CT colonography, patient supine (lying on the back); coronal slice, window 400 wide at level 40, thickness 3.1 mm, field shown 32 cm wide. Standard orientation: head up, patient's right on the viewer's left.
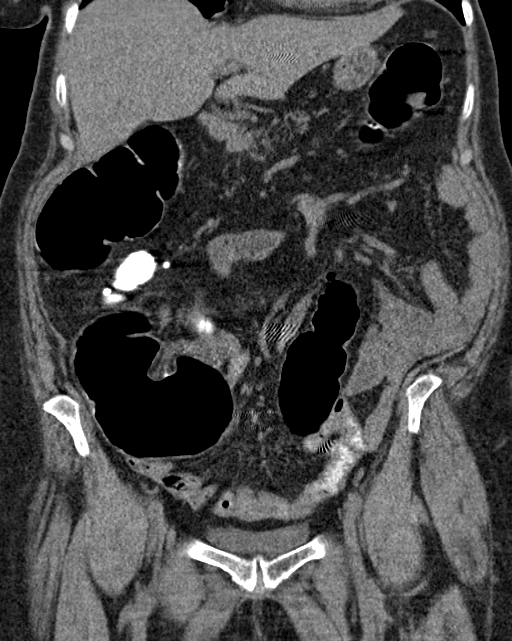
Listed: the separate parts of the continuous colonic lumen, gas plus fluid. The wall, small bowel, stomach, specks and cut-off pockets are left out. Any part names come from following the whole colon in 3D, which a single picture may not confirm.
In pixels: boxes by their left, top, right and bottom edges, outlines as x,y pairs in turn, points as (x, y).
Colon lumen: 6 pieces.
1. Colonic loop, on the patient's right: outline (154,128,168,134,175,150,172,190,167,196,159,187,153,191,161,206,156,222,141,234,130,236,125,232,118,240,103,236,99,245,105,252,93,264,52,263,47,257,53,256,38,242,37,230,53,194,79,170,100,179,95,165,119,148,125,148,136,164,146,168,147,162,131,141); 4.0 cm wide; filled with gas.
2. Colonic loop, on the patient's right: outline (124,315,139,317,144,327,106,337,150,339,157,345,144,371,146,379,163,383,179,373,179,360,192,360,214,371,225,385,230,404,227,420,217,437,198,451,129,452,113,442,98,419,98,403,82,382,77,356,88,330,110,317); 4.8 cm wide; gas-filled, no fluid.
3. Colonic loop, on the patient's right: (l=115, t=255, r=153, b=289); 1.7 cm wide; filled with fluid, contrast-tagged, about 1860 HU.
4. Colonic loop, on the patient's left: outline (337,284,350,290,357,315,352,332,338,344,344,354,343,367,335,377,337,389,326,415,313,428,298,429,287,419,281,403,284,366,295,340,316,332,314,317,320,310,321,298); 3.4 cm wide; no fluid.
5. Colonic loop, on the patient's left: (l=371, t=77, r=407, b=124); 1.7 cm wide; gas only.
6. Colonic loop, on the patient's left: (l=388, t=45, r=439, b=103); 2.8 cm wide; gas only.